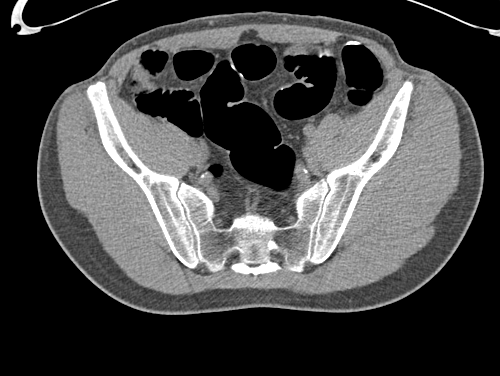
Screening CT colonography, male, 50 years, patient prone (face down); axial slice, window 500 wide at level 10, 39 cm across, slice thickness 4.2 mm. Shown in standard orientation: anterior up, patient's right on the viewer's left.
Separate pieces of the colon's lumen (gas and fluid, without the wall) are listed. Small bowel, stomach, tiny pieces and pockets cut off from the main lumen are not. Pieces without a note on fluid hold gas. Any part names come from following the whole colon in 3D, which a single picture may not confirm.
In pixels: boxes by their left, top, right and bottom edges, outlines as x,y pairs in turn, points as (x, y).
Level: about 8 cm below the top of the iliac crests. 4 separate pieces of colon lumen.
1. Sigmoid colon, across the midline: outline (222,63,229,66,242,88,241,97,228,99,225,107,231,109,243,103,256,106,278,132,279,142,272,149,285,146,290,150,293,160,284,184,275,186,241,173,232,161,232,151,208,136,201,91); 3.9 cm wide.
2. Sigmoid colon, near the midline: (l=232, t=45, r=274, b=78); 2.3 cm wide.
3. Sigmoid colon, on the patient's left: (l=343, t=45, r=381, b=88); 2.5 cm wide; gas-filled; some tagged residue lies along the wall.
4. Sigmoid colon, on the patient's left: (l=349, t=91, r=368, b=103); 0.9 cm wide.
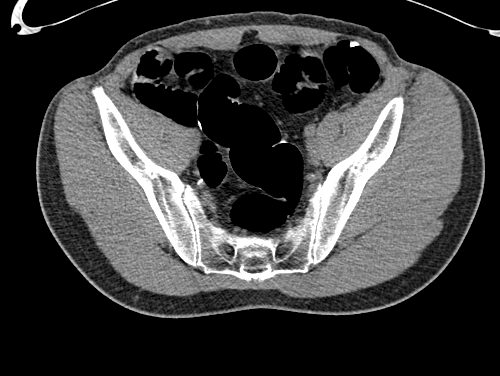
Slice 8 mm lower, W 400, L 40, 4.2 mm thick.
Colon lumen: 6 pieces.
1. Sigmoid colon, across the midline: outline (219,77,228,77,235,84,235,95,227,93,227,101,254,107,270,118,279,136,271,149,288,144,298,152,299,189,293,201,240,176,231,160,231,146,204,130,199,118,200,96); 3.8 cm wide.
2. Sigmoid colon, on the patient's right: (l=199, t=154, r=225, b=184); 1.8 cm wide.
3. Upper rectum or lowest sigmoid colon, near the midline: (l=234, t=196, r=288, b=225); 2.2 cm wide.
4. Sigmoid colon, near the midline: (l=235, t=45, r=275, b=78); 2.6 cm wide.
5. Sigmoid colon, on the patient's left: outline (287,60,289,60,294,65,297,77,290,88,281,91,276,89,274,86,275,76,281,74,281,69,283,66,287,65); 1.3 cm wide.
6. Sigmoid colon, on the patient's left: outline (344,41,347,42,345,55,353,48,359,47,369,55,376,67,375,80,360,91,356,91,353,87,353,72,348,62,344,62,342,65,345,79,341,81,335,75,326,59,328,50,334,48,334,53,337,55,339,53,338,44); 1.9 cm wide; gas-filled; some tagged residue lies along the wall.
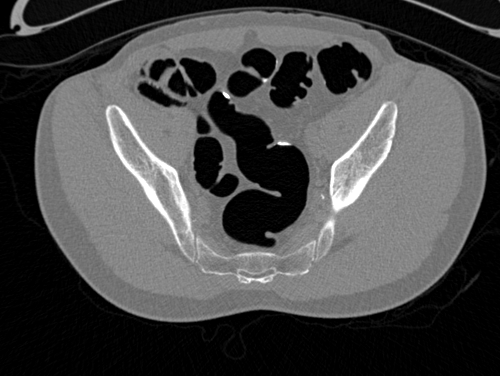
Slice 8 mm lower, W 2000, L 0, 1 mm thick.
7 separate pieces of colon lumen.
1. Sigmoid colon, on the patient's right: outline (205,137,215,139,221,149,222,159,218,162,220,167,213,184,218,184,226,174,230,174,237,179,235,188,227,195,216,195,210,191,210,187,204,187,196,178,197,171,194,168,195,145,199,138); 2.1 cm wide.
2. Sigmoid colon, on the patient's right: (l=197, t=117, r=208, b=133); 0.8 cm wide.
3. Sigmoid colon near the rectum, near the midline: outline (215,92,221,93,237,113,254,116,264,123,272,138,266,149,293,146,305,160,308,182,303,208,279,231,263,233,274,241,269,246,238,240,224,228,225,208,241,192,258,190,275,197,282,194,252,181,240,169,236,141,221,130,209,112); 3.6 cm wide; gas, with bright residue at its wall.
4. Sigmoid colon, near the midline: (l=228, t=71, r=260, b=95); 1.8 cm wide.
5. Sigmoid colon, near the midline: (l=242, t=49, r=275, b=76); 1.7 cm wide.
6. Sigmoid colon, on the patient's left: (l=270, t=52, r=311, b=106); 2.0 cm wide.
7. Sigmoid colon, on the patient's left: outline (343,43,350,44,367,58,370,63,370,72,366,79,359,76,359,72,355,68,351,68,350,72,355,79,354,85,347,86,345,91,335,93,326,84,317,56,322,50,333,46,341,47); 2.5 cm wide.